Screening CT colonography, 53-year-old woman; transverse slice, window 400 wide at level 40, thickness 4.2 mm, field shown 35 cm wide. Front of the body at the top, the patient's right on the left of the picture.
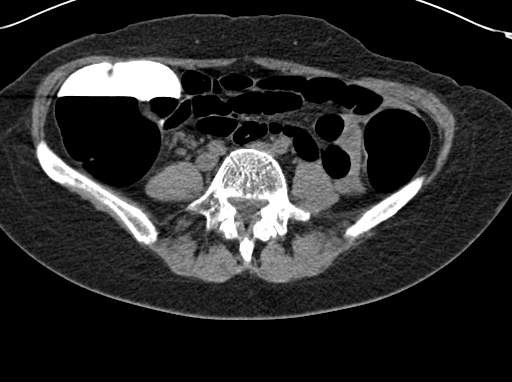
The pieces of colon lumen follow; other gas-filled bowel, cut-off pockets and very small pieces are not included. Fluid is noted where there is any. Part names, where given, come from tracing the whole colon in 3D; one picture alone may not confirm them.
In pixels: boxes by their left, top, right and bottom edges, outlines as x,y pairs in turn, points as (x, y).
Patient prone (face down): fluid settles along the front wall.
Level: about 1 cm below the top of the iliac crests. The open lumen of the colon shows in 3 places.
Cecum near the ascending colon, on the patient's right, at (l=57, t=62, r=158, b=182): 5.3 cm wide, 25% of it is fluid, contrast-tagged, about 430 HU, up to 26 mm deep, fluid at (l=59, t=62, r=138, b=99). Cecum, on the patient's right, at (l=149, t=62, r=178, b=114): 2.0 cm wide, fluid fills about 75%, contrast-tagged, about 480 HU, up to 27 mm deep, fluid at (l=149, t=62, r=178, b=100). Descending colon near the sigmoid colon, on the patient's left, at (l=365, t=111, r=428, b=189): 4.1 cm wide.
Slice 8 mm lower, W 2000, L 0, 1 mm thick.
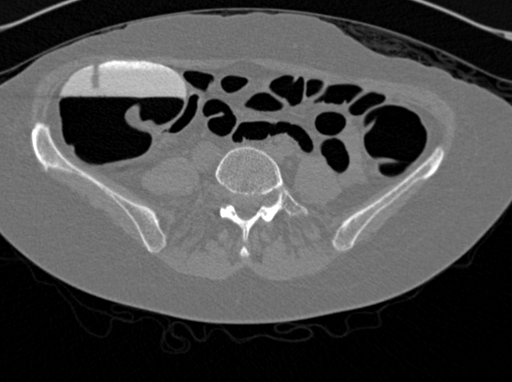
2 separate pieces of colon lumen.
Cecum near the ascending colon, on the patient's right, at (l=60, t=61, r=184, b=163): 4.4 cm wide, fluid fills about 40%, tagged bright, near 460 HU, up to 27 mm deep, fluid at (l=62, t=61, r=184, b=100). Junction of the sigmoid and descending colon, on the patient's left, at (l=365, t=106, r=425, b=174): 3.4 cm wide.
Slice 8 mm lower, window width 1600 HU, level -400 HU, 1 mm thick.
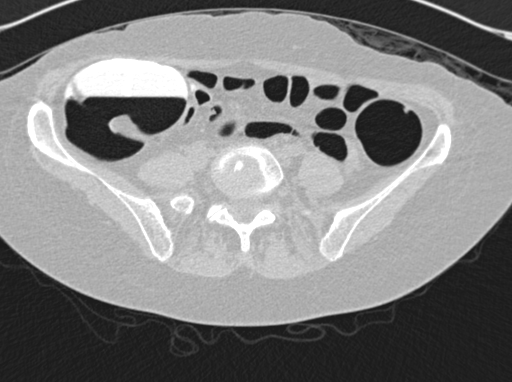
The open lumen of the colon shows in 2 places.
Cecum near the ascending colon, on the patient's right, at (l=66, t=61, r=186, b=159): 4.2 cm wide, about 45% fluid, contrast-tagged, about 470 HU, up to 27 mm deep, fluid at (l=83, t=61, r=186, b=99) and (l=67, t=84, r=75, b=99). Junction of the sigmoid and descending colon, on the patient's left, at (l=356, t=100, r=421, b=164): 3.8 cm wide.